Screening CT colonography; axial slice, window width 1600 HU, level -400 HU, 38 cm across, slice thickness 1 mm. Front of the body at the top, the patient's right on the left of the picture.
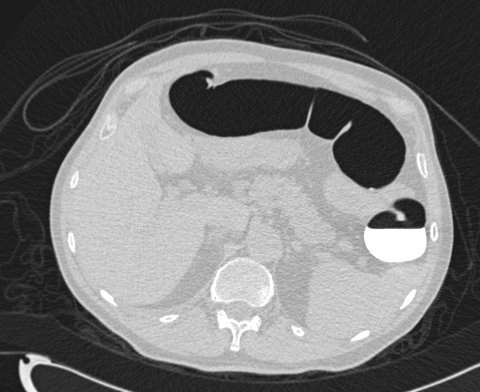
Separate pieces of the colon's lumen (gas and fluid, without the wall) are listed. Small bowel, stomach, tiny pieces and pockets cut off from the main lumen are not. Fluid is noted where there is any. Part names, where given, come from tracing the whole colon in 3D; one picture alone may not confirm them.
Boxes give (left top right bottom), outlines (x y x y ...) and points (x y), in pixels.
The fluid lies against the posterior wall of the bowel, so the patient is supine.
The slice lies about 13 cm above the top of the iliac crests. 2 separate pieces of colon lumen.
1. Colonic loop, across the midline: outline (199 71 212 76 204 78 206 89 229 81 265 80 320 88 355 99 378 111 398 132 404 144 401 166 392 180 378 187 363 186 347 175 334 156 333 146 352 121 332 138 314 133 308 125 313 98 303 125 296 128 226 136 195 128 175 111 169 93 181 77); 5.0 cm wide.
2. Colonic loop, on the patient's left: (367 199 424 261); 3.2 cm wide; fluid fills about 65%, tagged bright, near 1020 HU, up to 28 mm deep, fluid at (367 226 424 261).